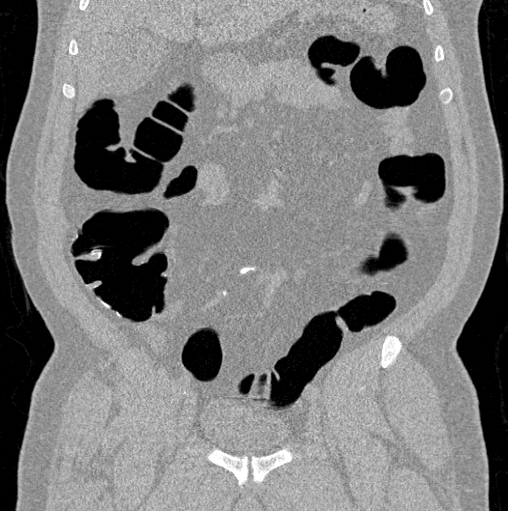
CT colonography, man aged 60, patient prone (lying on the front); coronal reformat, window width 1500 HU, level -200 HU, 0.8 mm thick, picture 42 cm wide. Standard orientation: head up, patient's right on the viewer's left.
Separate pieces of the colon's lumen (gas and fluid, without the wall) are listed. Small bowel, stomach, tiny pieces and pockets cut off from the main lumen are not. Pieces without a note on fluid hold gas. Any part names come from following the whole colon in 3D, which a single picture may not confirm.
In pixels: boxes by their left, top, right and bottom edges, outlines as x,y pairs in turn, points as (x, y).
The open lumen of the colon shows in 13 places.
1. Cecum near the ascending colon, on the patient's right: (l=72, t=211, r=168, b=321); 4.1 cm wide; gas-filled; some tagged residue lies along the wall.
2. Transverse colon, on the patient's right: outline (102,99,112,101,119,138,104,149,114,152,122,148,126,162,137,162,130,151,158,160,134,144,137,128,145,118,181,136,176,153,157,161,162,168,150,190,128,193,95,188,86,184,75,170,77,125); 3.3 cm wide.
3. Transverse colon, on the patient's right: outline (159,101,164,101,172,105,186,116,186,121,183,125,182,130,170,125,153,115,153,111); 1.5 cm wide.
4. Transverse colon near the right colic (hepatic) flexure, on the patient's right: outline (180,87,186,87,186,89,190,89,189,94,191,95,190,97,192,104,190,110,187,110,169,98,169,96,175,94); 1.3 cm wide.
5. Sigmoid colon, on the patient's right: (l=182, t=330, r=221, b=380); 3.1 cm wide.
6. Sigmoid colon, near the midline: (l=240, t=375, r=253, b=392); 0.8 cm wide.
7. Sigmoid colon, on the patient's left: outline (332,311,336,313,335,325,341,331,335,354,317,369,294,401,284,406,274,405,276,402,271,399,271,374,277,382,281,379,275,368,276,363,289,353,315,316); 3.2 cm wide.
8. Transverse colon, on the patient's left: outline (326,36,331,36,342,43,355,44,359,48,353,61,346,65,328,61,320,63,321,69,333,71,328,77,332,83,327,82,321,77,319,70,312,65,308,53,309,48,314,42); 2.0 cm wide.
9. Sigmoid colon, on the patient's left: outline (373,292,381,292,392,297,394,299,394,307,384,318,375,324,365,324,359,330,351,330,338,310,352,299,370,296); 2.4 cm wide.
10. Left colic (splenic) flexure running into the transverse colon, on the patient's left: (l=350, t=46, r=425, b=108); 3.0 cm wide.
11. Sigmoid-descending junction, on the patient's left: outline (387,239,398,240,399,242,401,242,404,247,405,259,387,269,383,268,373,269,370,271,367,270,368,266,366,265,366,263,371,259,377,259,380,257,380,251,382,249,384,241,387,241); 1.9 cm wide.
12. Sigmoid colon, on the patient's left: (l=379, t=154, r=444, b=202); 2.8 cm wide.
13. Sigmoid colon, on the patient's left: (l=386, t=187, r=403, b=205); 0.8 cm wide.